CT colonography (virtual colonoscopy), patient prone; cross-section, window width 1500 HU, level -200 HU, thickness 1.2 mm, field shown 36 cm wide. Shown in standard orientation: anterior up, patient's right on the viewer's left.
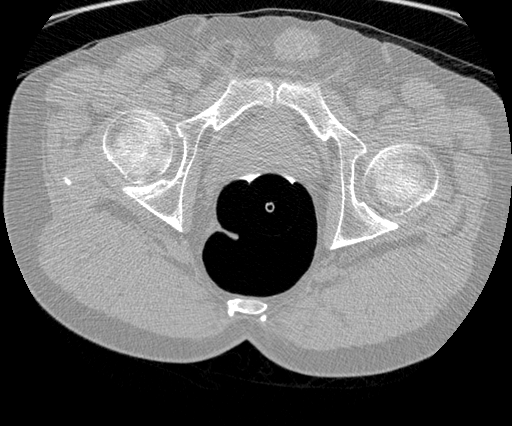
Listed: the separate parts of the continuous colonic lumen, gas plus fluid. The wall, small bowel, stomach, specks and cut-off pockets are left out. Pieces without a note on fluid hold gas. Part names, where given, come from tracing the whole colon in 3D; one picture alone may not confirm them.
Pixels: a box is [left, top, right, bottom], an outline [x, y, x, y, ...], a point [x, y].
Level: about 14 cm below the iliac crests. One piece of colon lumen.
| Part | Side | Place | Width | Content |
| --- | --- | --- | --- | --- |
| rectum | across the midline | [203, 174, 316, 296] | 5.5 cm | under 5% fluid, contrast-tagged, about 890 HU, up to 7 mm deep, fluid at [238, 174, 257, 183] |
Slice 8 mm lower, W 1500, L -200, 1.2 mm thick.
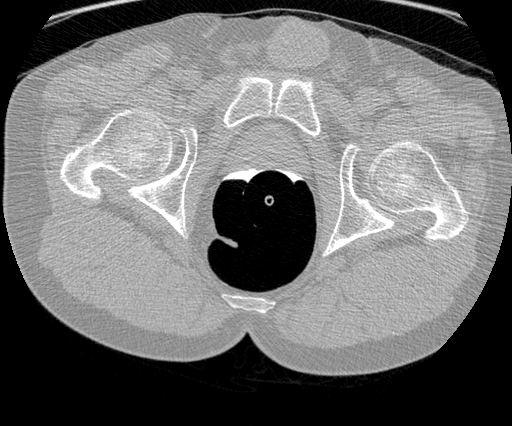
Colon lumen: one piece.
| Part | Side | Place | Width | Content |
| --- | --- | --- | --- | --- |
| rectum | across the midline | [208, 170, 315, 291] | 6.0 cm | 5% of it is fluid, tagged (1030 HU), up to 10 mm deep, fluid at [223, 170, 260, 183] and [283, 172, 302, 182] |
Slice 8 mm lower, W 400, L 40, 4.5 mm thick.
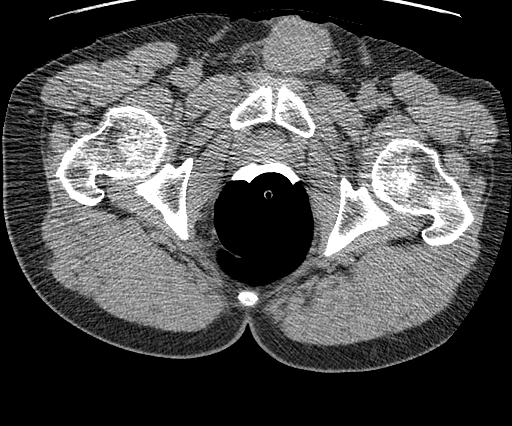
Colon lumen: one piece.
| Part | Side | Place | Width | Content |
| --- | --- | --- | --- | --- |
| rectum | across the midline | [215, 164, 311, 282] | 6.0 cm | fluid fills about 10%, contrast-tagged, about 1040 HU, fluid at [232, 164, 298, 185] |